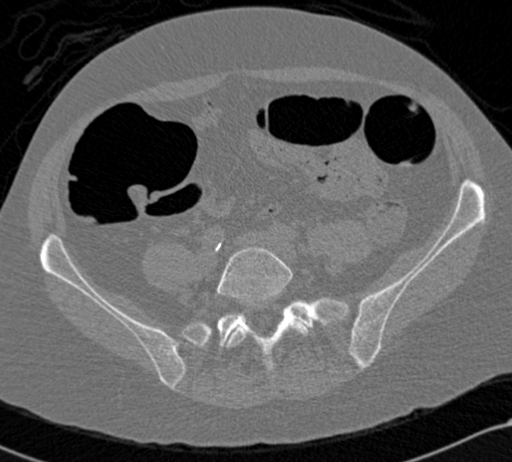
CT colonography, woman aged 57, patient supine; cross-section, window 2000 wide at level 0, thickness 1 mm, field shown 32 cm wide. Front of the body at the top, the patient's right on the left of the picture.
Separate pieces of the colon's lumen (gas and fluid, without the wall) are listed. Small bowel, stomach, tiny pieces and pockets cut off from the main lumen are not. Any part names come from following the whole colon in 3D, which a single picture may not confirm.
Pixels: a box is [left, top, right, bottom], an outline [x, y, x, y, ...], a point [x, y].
The slice lies about 3 cm below the top of the iliac crests. 3 separate pieces of colon lumen.
Cecum near the ascending colon, on the patient's right, at [69, 103, 196, 223]: 4.8 cm wide, gas-filled, no fluid. Transverse colon, on the patient's left, at [269, 96, 361, 145]: 3.0 cm wide, no fluid. Sigmoid-descending junction, on the patient's left, at [365, 96, 434, 163]: 3.4 cm wide, gas only.